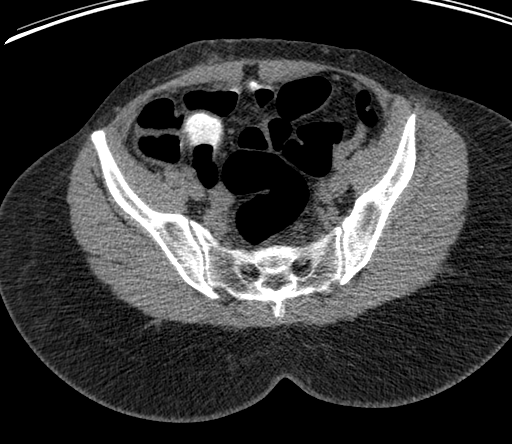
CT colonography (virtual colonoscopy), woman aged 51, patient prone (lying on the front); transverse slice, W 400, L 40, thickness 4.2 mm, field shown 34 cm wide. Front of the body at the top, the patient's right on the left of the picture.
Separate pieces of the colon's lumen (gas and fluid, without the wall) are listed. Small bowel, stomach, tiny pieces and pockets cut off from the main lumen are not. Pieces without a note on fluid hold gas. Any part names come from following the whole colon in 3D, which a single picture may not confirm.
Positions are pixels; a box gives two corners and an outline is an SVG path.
The slice lies about 7 cm below the top of the iliac crests. The open lumen of the colon shows in 5 places.
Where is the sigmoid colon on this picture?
Sigmoid colon near the rectum, near the midline, outline M242 152L274 156L302 180L306 191L304 203L296 214L259 238L251 237L243 230L240 212L256 198L270 195L275 188L263 185L237 191L228 185L226 166L234 155Z, 2.5 cm wide; on the patient's left, x1=279 y1=78 x2=329 y2=116, 1.9 cm wide; on the patient's left, outline M312 125L333 127L338 134L337 139L329 144L330 156L327 170L317 175L301 167L286 152L290 144H294L299 148L306 146L307 141L299 134V131Z, 2.0 cm wide; sigmoid colon near the descending colon, on the patient's left, x1=358 y1=93 x2=371 y2=121, 0.6 cm wide.
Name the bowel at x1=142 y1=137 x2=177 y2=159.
Cecum, 1.3 cm wide.